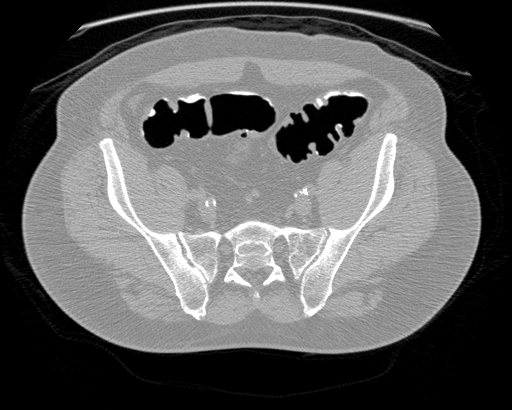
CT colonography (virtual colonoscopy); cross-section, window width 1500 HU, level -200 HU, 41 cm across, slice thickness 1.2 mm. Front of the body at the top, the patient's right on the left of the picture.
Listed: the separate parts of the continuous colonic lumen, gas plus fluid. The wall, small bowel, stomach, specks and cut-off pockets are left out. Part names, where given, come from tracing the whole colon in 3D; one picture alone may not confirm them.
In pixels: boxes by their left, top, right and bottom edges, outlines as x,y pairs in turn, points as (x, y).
The fluid lies against the anterior wall of the bowel, so the patient is prone (lying on the front).
Level: about 6 cm below the top of the iliac crests. The open lumen of the colon shows in 3 places.
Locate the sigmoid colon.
On the patient's right, outline (195,94,202,96,202,106,208,127,206,133,200,137,193,137,183,127,178,134,172,135,173,140,168,145,159,147,151,145,145,137,144,122,156,114,155,105,162,100,175,114,180,108,178,102,181,98), 2.3 cm wide, about 5% fluid, tagged (750 HU), up to 8 mm deep, fluid at (l=181, t=94, r=202, b=103); near the midline, (l=210, t=91, r=274, b=134), 3.0 cm wide, about 5% fluid, tagged (660 HU), up to 4 mm deep, fluid at (l=231, t=91, r=253, b=95); on the patient's left, outline (332,91,358,92,366,102,365,110,351,121,353,127,350,135,345,135,343,125,337,122,333,128,338,138,331,132,326,134,332,148,325,154,320,154,316,142,310,141,306,146,311,152,307,152,305,158,295,162,288,153,284,156,277,146,277,133,282,127,285,129,295,123,291,113,300,114,307,123,309,117,303,108,309,104,319,110,322,97,323,106,327,106,327,94), 2.5 cm wide, about 5% fluid, contrast-tagged, about 560 HU, up to 6 mm deep, fluid at (l=327, t=91, r=362, b=98) and (l=320, t=97, r=324, b=106).